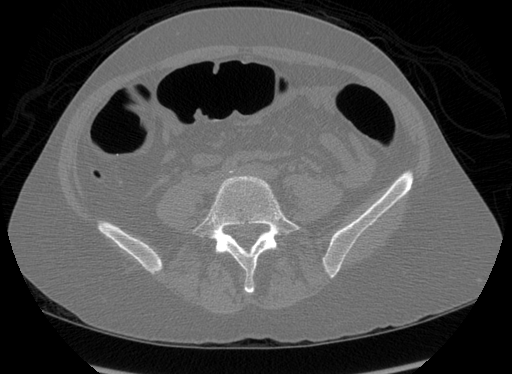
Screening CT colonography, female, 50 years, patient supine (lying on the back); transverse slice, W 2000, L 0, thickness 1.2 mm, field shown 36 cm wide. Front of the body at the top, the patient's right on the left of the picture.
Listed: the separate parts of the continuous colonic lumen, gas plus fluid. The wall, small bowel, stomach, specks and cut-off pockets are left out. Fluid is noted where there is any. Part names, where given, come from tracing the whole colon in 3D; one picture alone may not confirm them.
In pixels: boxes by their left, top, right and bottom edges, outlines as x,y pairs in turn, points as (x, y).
The slice lies about 1 cm below the top of the iliac crests. 3 separate pieces of colon lumen.
1. Cecum, on the patient's right: outline (120,90,124,91,128,99,122,104,124,109,138,117,139,128,145,134,141,143,131,151,108,152,92,138,91,130,98,114); 3.1 cm wide.
2. Transverse colon, near the midline: (l=157, t=61, r=274, b=122); 3.4 cm wide.
3. Sigmoid-descending junction, on the patient's left: outline (352,84,371,90,388,107,394,126,392,135,386,142,364,133,339,109,338,95,346,86); 2.6 cm wide.